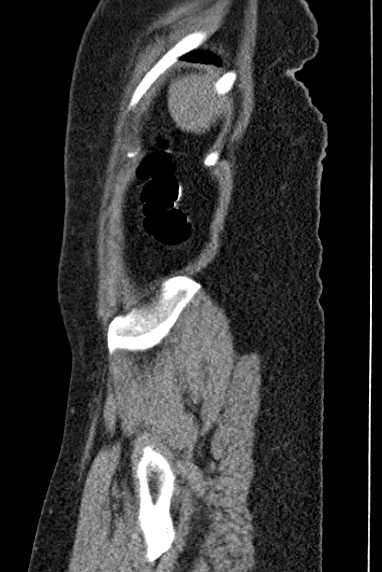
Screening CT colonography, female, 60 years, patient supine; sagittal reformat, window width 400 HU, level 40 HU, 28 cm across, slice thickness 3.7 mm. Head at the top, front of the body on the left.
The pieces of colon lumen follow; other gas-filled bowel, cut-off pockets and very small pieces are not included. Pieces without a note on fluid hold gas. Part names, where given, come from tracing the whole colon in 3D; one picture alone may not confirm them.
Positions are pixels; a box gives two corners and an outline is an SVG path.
The plane lies 11 cm left of the midline. 2 separate pieces of colon lumen.
Descending colon at outline M158 155H162L167 159V162L171 169L170 171L157 172L156 174L148 172L147 174L142 175L140 171L143 167L152 157Z: 1.3 cm wide. Descending colon at x1=143 y1=177 x2=188 y2=240: 2.1 cm wide.